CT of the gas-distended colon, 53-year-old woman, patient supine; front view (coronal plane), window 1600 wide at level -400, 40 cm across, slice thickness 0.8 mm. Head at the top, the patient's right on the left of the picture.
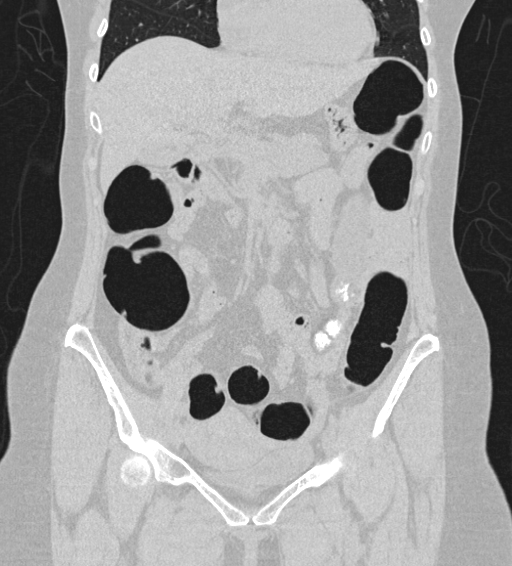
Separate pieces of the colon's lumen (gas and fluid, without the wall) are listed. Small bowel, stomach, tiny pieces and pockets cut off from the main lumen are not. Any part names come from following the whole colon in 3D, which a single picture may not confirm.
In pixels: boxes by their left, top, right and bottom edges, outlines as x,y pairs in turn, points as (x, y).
The open lumen of the colon shows in 13 places.
1. Ascending colon near the cecum, on the patient's right: (l=103, t=247, r=188, b=330); 5.1 cm wide; gas only.
2. Hepatic flexure, on the patient's right: (l=104, t=166, r=172, b=232); 4.3 cm wide; gas-filled, no fluid.
3. Ascending colon near the hepatic flexure, on the patient's right: outline (152,235,157,237,159,241,157,246,129,249,142,238); 0.9 cm wide; gas only.
4. Sigmoid colon, on the patient's right: (l=189, t=375, r=224, b=419); 2.2 cm wide; filled with gas.
5. Sigmoid colon, near the midline: (l=228, t=366, r=268, b=403); 2.4 cm wide; no fluid.
6. Sigmoid colon, on the patient's left: (l=261, t=402, r=309, b=439); 2.8 cm wide; filled with gas.
7. Transverse colon, on the patient's left: (l=314, t=319, r=344, b=349); 1.5 cm wide; filled with fluid, tagged bright, near 500 HU.
8. Transverse colon, on the patient's left: (l=326, t=222, r=375, b=299); 3.3 cm wide; filled with fluid, not tagged, about 30 HU.
9. Transverse colon, on the patient's left: outline (356,204,364,204,366,208,372,208,374,210,372,212,367,212,365,214,367,216,360,220,344,220,339,217,349,212,348,210,343,210,343,208,350,207); 1.2 cm wide; fluid-filled, almost no gas, not tagged, about 30 HU.
10. Sigmoid-descending junction, on the patient's left: outline (382,272,402,280,406,303,396,326,395,339,390,343,379,343,382,348,391,350,389,359,380,373,363,385,346,377,345,368,350,367,347,354,365,305,369,282); 3.2 cm wide; gas only.
11. Splenic flexure, on the patient's left: (l=354, t=60, r=422, b=133); 4.0 cm wide; gas-filled, no fluid.
12. Descending colon, on the patient's left: (l=368, t=148, r=411, b=209); 3.2 cm wide; filled with gas.
13. Descending colon near the splenic flexure, on the patient's left: outline (413,116,418,116,420,118,421,127,418,135,413,140,410,148,406,149,397,145,395,141,396,137,403,129,407,121); 1.4 cm wide; no fluid.